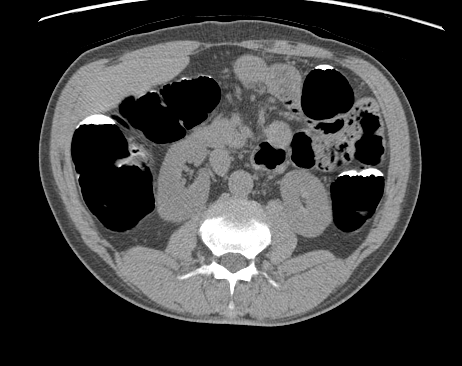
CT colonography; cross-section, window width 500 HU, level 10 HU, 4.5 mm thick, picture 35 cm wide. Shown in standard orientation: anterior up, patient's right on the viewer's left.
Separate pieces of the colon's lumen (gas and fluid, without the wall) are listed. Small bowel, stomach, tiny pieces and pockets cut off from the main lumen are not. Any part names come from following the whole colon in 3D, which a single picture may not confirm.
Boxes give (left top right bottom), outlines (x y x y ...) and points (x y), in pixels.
Patient prone (face down): fluid settles along the anterior wall.
Height: about 8 cm above the iliac crests. The open lumen of the colon shows in 4 places.
Loop of colon, on the patient's right, at outline (96 115 112 120 125 141 127 154 116 156 110 166 137 167 151 186 152 209 121 229 113 229 102 221 110 208 108 203 101 201 94 212 87 204 80 183 83 172 77 170 73 159 72 144 79 124): 3.5 cm wide, about 5% fluid, tagged bright, near 1090 HU, up to 9 mm deep, fluid at (79 115 113 126). Loop of colon, on the patient's right, at outline (200 77 211 79 216 84 219 98 209 111 204 112 206 116 191 127 187 128 179 115 176 117 184 130 181 137 170 140 167 134 166 141 158 142 132 124 132 116 143 96 155 94 157 103 168 110 168 92 164 86 170 90 174 83 180 85): 2.8 cm wide, filled with gas. Loop of colon, on the patient's left, at (302 65 350 118): 3.0 cm wide, 5% of it is fluid, contrast-tagged, about 970 HU, up to 5 mm deep, fluid at (316 65 332 71). Loop of colon, on the patient's left, at (332 169 382 229): 2.9 cm wide, fluid fills about 10%, contrast-tagged, about 1030 HU, up to 8 mm deep, fluid at (341 169 381 178).